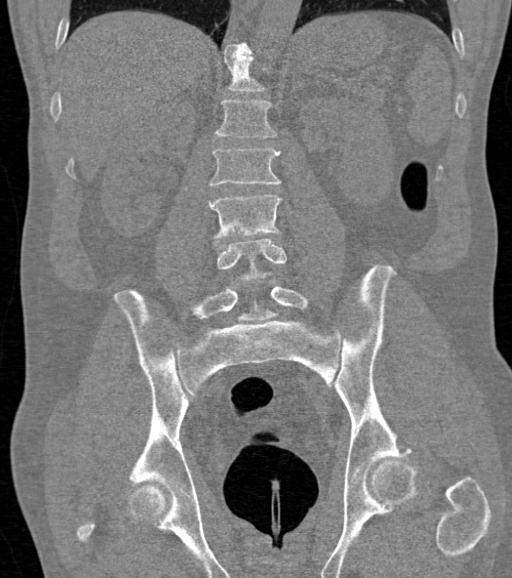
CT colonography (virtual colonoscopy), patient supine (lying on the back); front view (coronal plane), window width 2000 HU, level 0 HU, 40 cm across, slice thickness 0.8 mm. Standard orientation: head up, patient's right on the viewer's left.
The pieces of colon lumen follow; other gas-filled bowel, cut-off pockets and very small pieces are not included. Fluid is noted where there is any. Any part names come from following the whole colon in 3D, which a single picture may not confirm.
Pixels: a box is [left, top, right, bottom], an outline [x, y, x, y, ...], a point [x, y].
Colon lumen: 4 pieces.
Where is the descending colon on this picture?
On the patient's left, [401, 163, 426, 209], 2.0 cm wide.
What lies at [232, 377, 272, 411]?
Sigmoid colon near the rectum, 2.4 cm wide.
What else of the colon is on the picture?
Rectum, near the midline, outline [251, 445, 274, 446, 292, 453, 315, 478, 314, 502, 301, 521, 282, 535, 280, 546, 273, 544, 273, 539, 279, 543, 282, 526, 280, 480, 269, 480, 273, 537, 237, 516, 226, 502, 224, 484, 229, 468, 242, 450], 3.7 cm wide.
Rectosigmoid region, near the midline, [256, 435, 277, 441], 0.4 cm wide.